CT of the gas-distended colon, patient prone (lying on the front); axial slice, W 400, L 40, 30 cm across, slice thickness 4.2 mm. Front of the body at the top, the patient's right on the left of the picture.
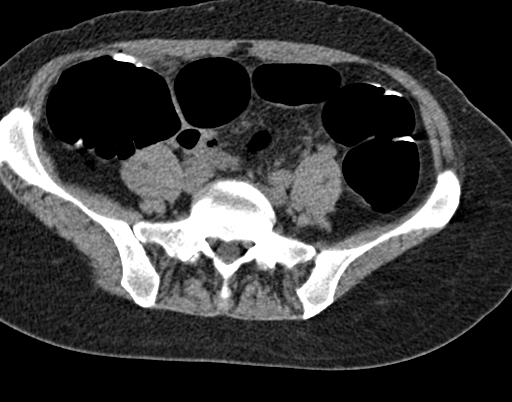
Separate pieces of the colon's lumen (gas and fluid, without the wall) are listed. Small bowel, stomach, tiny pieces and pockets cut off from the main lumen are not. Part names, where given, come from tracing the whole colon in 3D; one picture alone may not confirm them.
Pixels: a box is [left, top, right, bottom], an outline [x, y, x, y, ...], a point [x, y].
The slice lies about 3 cm below the iliac crests. The open lumen of the colon shows in 4 places.
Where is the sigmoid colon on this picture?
Near the midline, [177, 59, 247, 125], 3.8 cm wide, filled with gas; on the patient's left, [255, 65, 337, 103], 2.2 cm wide, no fluid; sigmoid colon near the descending colon, on the patient's left, [325, 85, 417, 207], 3.6 cm wide, gas, with bright residue at its wall.
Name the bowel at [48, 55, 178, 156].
Cecum, 4.7 cm wide, under 5% fluid, tagged (660 HU), up to 6 mm deep, fluid at [114, 55, 133, 65].